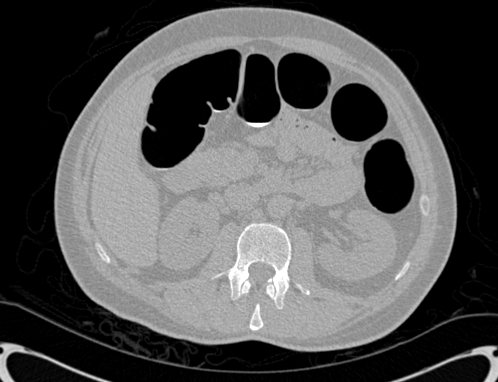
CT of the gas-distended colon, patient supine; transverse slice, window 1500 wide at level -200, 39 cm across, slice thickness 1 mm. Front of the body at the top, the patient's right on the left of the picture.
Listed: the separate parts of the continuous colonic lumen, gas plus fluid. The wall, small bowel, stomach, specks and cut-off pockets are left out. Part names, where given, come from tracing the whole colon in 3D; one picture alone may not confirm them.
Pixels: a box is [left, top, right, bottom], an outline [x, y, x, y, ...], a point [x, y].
The slice lies about 9 cm above the iliac crests. 5 separate pieces of colon lumen.
1. Colonic loop, on the patient's right: outline [225, 50, 239, 53, 234, 100, 227, 96, 228, 106, 222, 109, 206, 100, 210, 115, 205, 123, 197, 124, 203, 128, 200, 141, 177, 163, 158, 169, 142, 150, 144, 129, 157, 130, 147, 120, 155, 88, 174, 69]; 4.2 cm wide; gas only.
2. Colonic loop, near the midline: [238, 54, 279, 126]; 2.8 cm wide; about 5% fluid, tagged bright, near 760 HU, up to 5 mm deep, fluid at [246, 121, 268, 126].
3. Colonic loop, on the patient's left: [278, 53, 329, 108]; 3.7 cm wide; no fluid.
4. Colonic loop, on the patient's left: [331, 84, 386, 140]; 4.0 cm wide; no fluid.
5. Colonic loop, on the patient's left: [364, 140, 413, 212]; 3.7 cm wide; no fluid.
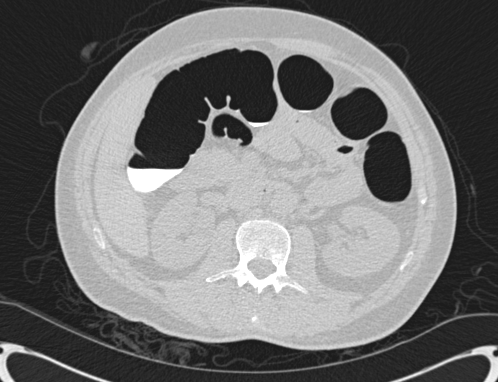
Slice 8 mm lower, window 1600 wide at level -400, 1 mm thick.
Colon lumen: 4 pieces.
1. Colonic loop, on the patient's right: outline [232, 49, 240, 53, 260, 52, 270, 62, 276, 106, 268, 123, 252, 125, 239, 108, 230, 107, 229, 94, 220, 108, 204, 96, 209, 111, 205, 120, 197, 119, 204, 125, 199, 146, 188, 155, 182, 169, 158, 188, 136, 191, 129, 177, 129, 163, 135, 154, 145, 157, 135, 145, 135, 138, 159, 83, 186, 64]; 4.6 cm wide; about 10% fluid, tagged bright, near 840 HU, up to 21 mm deep, fluid at [251, 122, 266, 126] and [128, 166, 182, 192].
2. Colonic loop, on the patient's left: [278, 55, 332, 109]; 3.8 cm wide; filled with gas.
3. Colonic loop, on the patient's left: [331, 88, 386, 139]; 3.5 cm wide; filled with gas.
4. Colonic loop, on the patient's left: [364, 132, 410, 201]; 3.5 cm wide; gas-filled, no fluid.
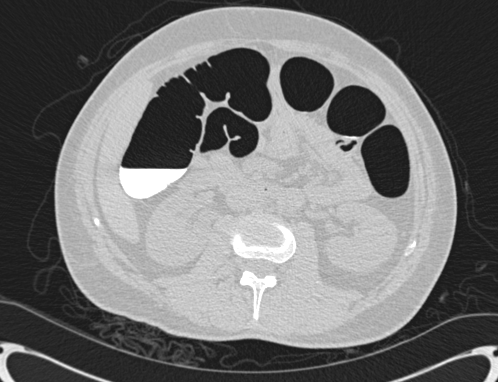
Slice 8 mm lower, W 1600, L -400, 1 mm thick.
The open lumen of the colon shows in 4 places.
1. Colonic loop, on the patient's right: outline [240, 48, 258, 52, 268, 64, 265, 86, 271, 106, 267, 116, 254, 120, 233, 108, 228, 102, 229, 91, 223, 99, 212, 100, 199, 90, 204, 105, 201, 114, 194, 116, 201, 129, 194, 149, 188, 149, 191, 157, 184, 172, 151, 196, 130, 196, 122, 185, 120, 169, 150, 101, 159, 96, 159, 89, 171, 79, 180, 76, 191, 84, 184, 73, 187, 70, 196, 71, 204, 62, 210, 68, 210, 57]; 4.7 cm wide; 15% of it is fluid, tagged (840 HU), up to 26 mm deep, fluid at [120, 166, 185, 198].
2. Colonic loop, on the patient's left: [280, 57, 333, 110]; 3.8 cm wide; no fluid.
3. Colonic loop, on the patient's left: [327, 86, 384, 135]; 3.8 cm wide; no fluid.
4. Colonic loop, on the patient's left: [361, 125, 409, 196]; 3.4 cm wide; no fluid.